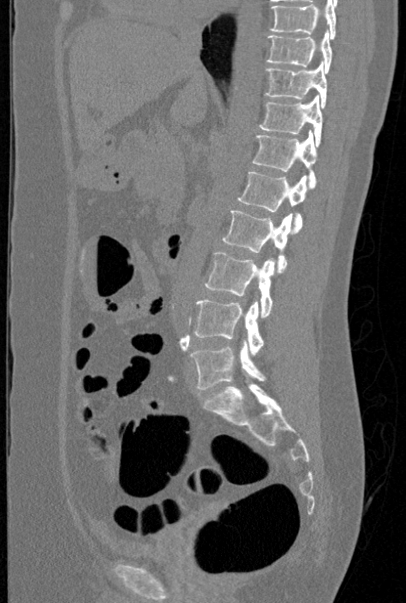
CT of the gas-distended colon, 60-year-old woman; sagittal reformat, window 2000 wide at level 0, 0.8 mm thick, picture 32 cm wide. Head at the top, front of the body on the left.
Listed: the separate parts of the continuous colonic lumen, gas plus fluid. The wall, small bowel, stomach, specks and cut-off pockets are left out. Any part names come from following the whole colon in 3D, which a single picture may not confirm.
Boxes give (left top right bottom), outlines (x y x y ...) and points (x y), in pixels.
The fluid lies against the anterior wall of the bowel, so the patient is prone (face down).
The plane lies in the midline. The open lumen of the colon shows in 8 places.
Transverse colon at (77 235 132 296): 3.8 cm wide, fluid fills about 35%, not tagged, about 30 HU, up to 17 mm deep, fluid at (77 240 98 291). Sigmoid colon at (114 506 136 531): 1.6 cm wide, filled with gas. Cecum at (120 416 188 497): 4.2 cm wide, no fluid. Sigmoid colon at (142 505 162 533): 1.4 cm wide, no fluid. Sigmoid colon at (163 500 178 522): 1.0 cm wide, no fluid. Rectum at (195 484 299 572): 5.3 cm wide, gas only. Sigmoid colon at (201 470 220 492): 1.3 cm wide, gas only. Rectosigmoid region at (212 435 267 483): 2.8 cm wide, no fluid.